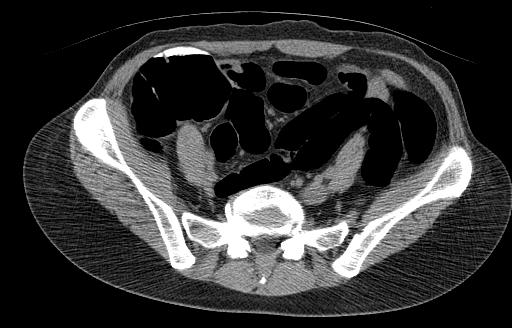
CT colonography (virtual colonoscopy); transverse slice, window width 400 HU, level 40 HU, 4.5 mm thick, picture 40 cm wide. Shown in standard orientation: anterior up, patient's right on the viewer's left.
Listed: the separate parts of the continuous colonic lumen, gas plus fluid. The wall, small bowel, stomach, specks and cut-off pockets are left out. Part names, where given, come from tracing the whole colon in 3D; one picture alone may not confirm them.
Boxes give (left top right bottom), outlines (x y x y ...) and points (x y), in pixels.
Position: prone, as the fluid layers on the anterior side.
Level: about 3 cm below the iliac crests. 3 separate pieces of colon lumen.
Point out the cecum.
Cecum near the ascending colon, on the patient's right, outline (137 75 150 89 151 98 171 118 173 127 169 132 161 135 149 135 140 131 141 128 134 113 133 104 136 99 134 86), 2.3 cm wide, gas only; on the patient's right, (141 48 229 120), 4.8 cm wide, about 10% fluid, tagged (360 HU), up to 9 mm deep, fluid at (155 48 207 58).
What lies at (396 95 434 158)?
Sigmoid colon near the descending colon, 2.6 cm wide, filled with gas.